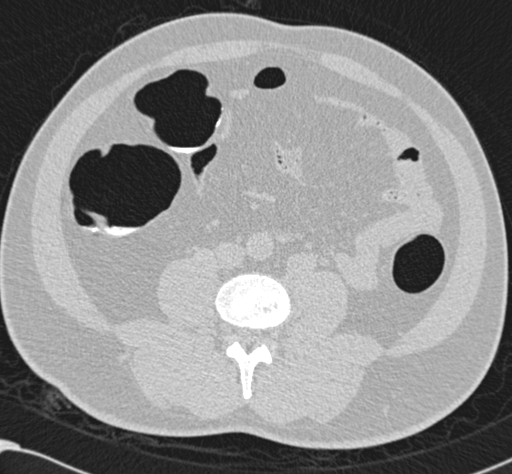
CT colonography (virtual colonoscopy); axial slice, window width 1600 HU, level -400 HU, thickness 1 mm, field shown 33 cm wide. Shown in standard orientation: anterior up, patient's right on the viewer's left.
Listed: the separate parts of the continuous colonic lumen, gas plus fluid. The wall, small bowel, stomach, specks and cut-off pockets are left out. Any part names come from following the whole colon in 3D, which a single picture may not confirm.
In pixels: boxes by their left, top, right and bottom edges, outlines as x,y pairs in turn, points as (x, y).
Position: supine (lying on the back), as the fluid layers on the posterior side.
The slice lies about 3 cm above the iliac crests. Colon lumen: 3 pieces.
1. Ascending colon near the cecum, on the patient's right: (l=70, t=144, r=180, b=235); 5.0 cm wide; about 5% fluid, tagged (430 HU), up to 7 mm deep, fluid at (l=83, t=225, r=94, b=230) and (l=106, t=225, r=139, b=235).
2. Transverse colon, on the patient's right: (l=135, t=70, r=220, b=152); 3.9 cm wide; a little fluid, tagged bright, near 820 HU, up to 5 mm deep, fluid at (l=172, t=146, r=195, b=152).
3. Descending colon, on the patient's left: (l=393, t=235, r=443, b=292); 3.0 cm wide; filled with gas.
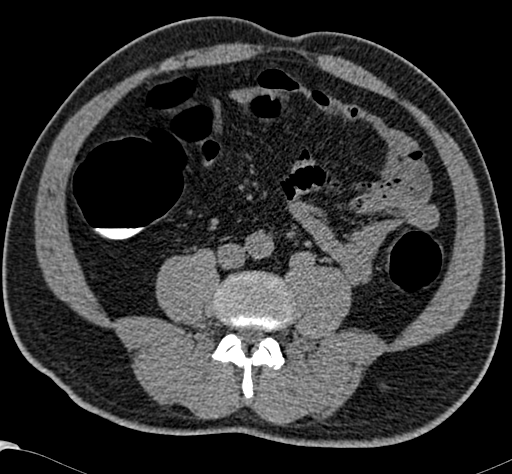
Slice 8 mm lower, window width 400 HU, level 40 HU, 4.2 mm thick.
5 separate pieces of colon lumen.
1. Ascending colon near the cecum, on the patient's right: (l=74, t=139, r=181, b=238); 5.2 cm wide; about 5% fluid, tagged (440 HU), up to 8 mm deep, fluid at (l=95, t=226, r=141, b=238).
2. Transverse colon, on the patient's right: outline (181,81,186,83,188,90,187,93,179,100,166,105,161,105,154,101,153,93,156,89,169,87); 1.1 cm wide; gas-filled, no fluid.
3. Cecum, on the patient's right: (l=154, t=134, r=182, b=160); 0.7 cm wide; gas only.
4. Transverse colon, on the patient's right: (l=179, t=109, r=208, b=136); 1.7 cm wide; no fluid.
5. Descending colon, on the patient's left: (l=391, t=232, r=439, b=283); 2.9 cm wide; no fluid.
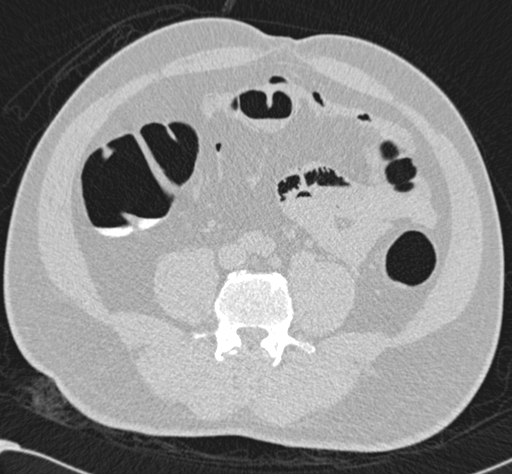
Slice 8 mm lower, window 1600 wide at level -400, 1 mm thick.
The open lumen of the colon shows in 5 places.
1. Ascending colon near the cecum, on the patient's right: outline (126,135,133,137,152,176,171,200,162,218,146,228,141,228,140,216,121,211,129,231,113,236,96,229,89,216,82,173,94,152,100,149,101,157,107,160,115,151,108,144); 3.8 cm wide; fluid fills about 10%, tagged (430 HU), up to 8 mm deep, fluid at (l=140, t=217, r=162, b=228) and (l=95, t=225, r=129, b=236).
2. Cecum near the ascending colon, on the patient's right: outline (152,123,163,126,168,136,175,142,178,139,169,126,172,123,184,124,195,134,197,150,192,171,179,184,166,175,141,133,144,126); 2.2 cm wide; gas-filled, no fluid.
3. Sigmoid-descending junction, on the patient's left: (l=382, t=142, r=396, b=158); 0.8 cm wide; gas only.
4. Descending colon near the sigmoid colon, on the patient's left: (l=386, t=158, r=415, b=190); 1.6 cm wide; gas only.
5. Descending colon, on the patient's left: (l=386, t=231, r=435, b=284); 3.0 cm wide; gas-filled, no fluid.